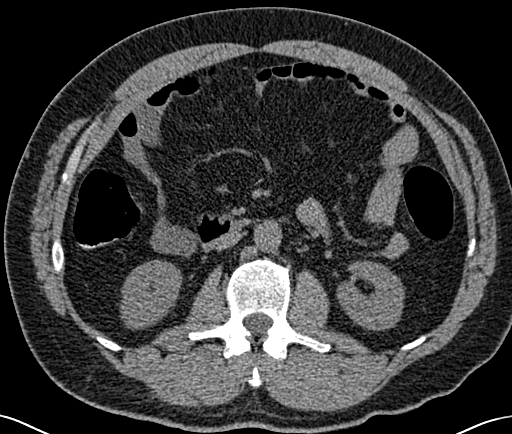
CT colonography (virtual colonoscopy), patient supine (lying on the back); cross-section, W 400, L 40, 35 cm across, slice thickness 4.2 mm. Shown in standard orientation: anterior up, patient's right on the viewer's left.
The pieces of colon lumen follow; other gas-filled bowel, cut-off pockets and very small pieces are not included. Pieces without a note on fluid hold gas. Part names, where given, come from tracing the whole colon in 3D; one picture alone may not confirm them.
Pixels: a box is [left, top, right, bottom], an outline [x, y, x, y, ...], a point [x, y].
Height: about 8 cm above the top of the iliac crests. The open lumen of the colon shows in 2 places.
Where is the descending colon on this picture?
On the patient's left, [405, 167, 451, 237], 3.0 cm wide.
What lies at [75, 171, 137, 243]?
Ascending colon, 3.1 cm wide.